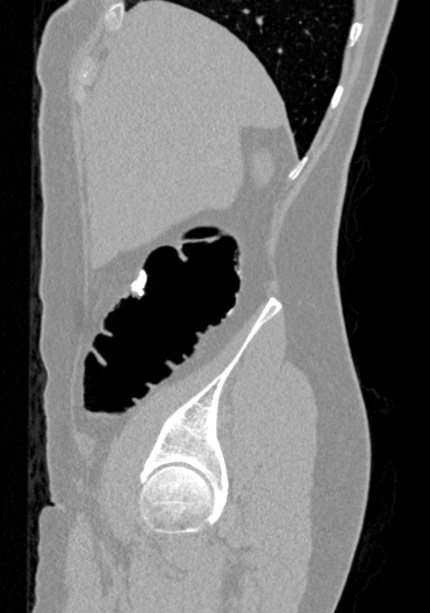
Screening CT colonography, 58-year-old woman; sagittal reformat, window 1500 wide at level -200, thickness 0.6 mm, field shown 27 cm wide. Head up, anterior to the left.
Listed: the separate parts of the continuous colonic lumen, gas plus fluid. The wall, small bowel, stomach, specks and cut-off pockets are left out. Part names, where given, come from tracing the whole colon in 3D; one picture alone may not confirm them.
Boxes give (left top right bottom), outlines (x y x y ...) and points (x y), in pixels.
Position: prone, as the fluid layers on the front side.
The plane lies 9 cm right of the midline. The open lumen of the colon shows in 2 places.
1. Ascending colon near the cecum: outline (222 236 230 236 236 245 232 259 238 278 234 304 217 324 194 332 197 338 192 352 182 353 181 362 166 359 164 363 170 372 156 383 145 382 147 391 140 397 132 396 133 405 121 411 87 409 87 356 91 353 102 367 107 366 94 345 96 336 114 335 105 328 105 320 121 300 130 296 140 300 143 296 133 290 132 284 149 255 162 246 170 246 185 263 189 258 183 252 184 244 210 244); 4.7 cm wide; under 5% fluid, tagged bright, near 1410 HU, up to 10 mm deep, fluid at (132 269 147 295).
2. Ascending colon near the right colic (hepatic) flexure: (185 228 217 238); 0.6 cm wide; no fluid.